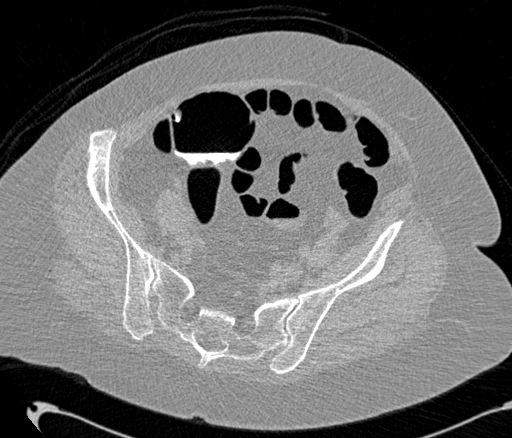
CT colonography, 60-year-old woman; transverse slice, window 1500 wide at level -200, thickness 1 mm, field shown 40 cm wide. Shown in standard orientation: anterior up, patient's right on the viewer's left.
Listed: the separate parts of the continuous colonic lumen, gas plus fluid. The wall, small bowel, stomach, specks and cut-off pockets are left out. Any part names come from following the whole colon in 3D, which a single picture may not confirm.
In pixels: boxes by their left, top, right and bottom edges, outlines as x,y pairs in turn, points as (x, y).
Patient supine (face up): fluid settles along the back wall.
The slice lies about 6 cm below the top of the iliac crests. The open lumen of the colon shows in 4 places.
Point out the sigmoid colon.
On the patient's right, (l=188, t=168, r=219, b=222), 2.2 cm wide, gas-filled, no fluid; sigmoid colon near the descending colon, on the patient's left, outline (347,162,354,168,362,169,376,183,376,193,371,205,366,214,362,216,352,213,345,196,348,191,346,188,342,188,339,182,338,172,341,166), 2.3 cm wide, gas only.
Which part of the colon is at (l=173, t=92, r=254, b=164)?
Cecum, 5.3 cm wide, about 10% fluid, tagged bright, near 1040 HU, up to 12 mm deep, fluid at (l=176, t=149, r=237, b=164).
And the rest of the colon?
Stretch from the ascending colon to the cecum, on the patient's right, (l=154, t=120, r=170, b=151), 1.2 cm wide, gas-filled, no fluid.
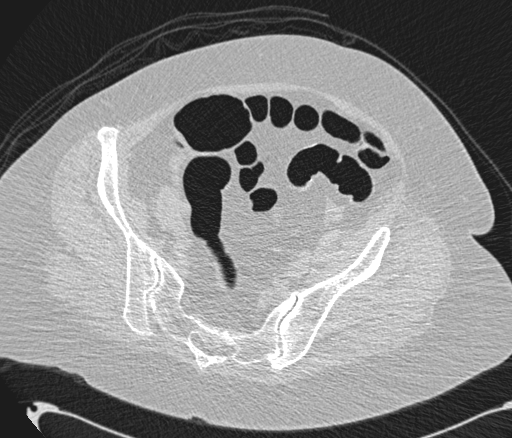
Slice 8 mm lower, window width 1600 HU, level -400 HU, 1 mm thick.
The open lumen of the colon shows in 3 places.
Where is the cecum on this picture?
On the patient's right, (l=174, t=95, r=250, b=150), 4.2 cm wide, filled with gas.
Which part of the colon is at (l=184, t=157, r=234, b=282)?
Sigmoid colon near the rectum, 3.1 cm wide, filled with gas.
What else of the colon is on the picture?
Sigmoid colon near the descending colon, on the patient's left, outline (320,144,336,151,337,164,342,161,343,156,348,156,367,173,371,186,363,199,354,200,351,193,341,192,340,185,332,182,321,170,312,173,309,179,300,185,290,180,288,168,293,158,299,152), 2.2 cm wide, gas-filled, no fluid.
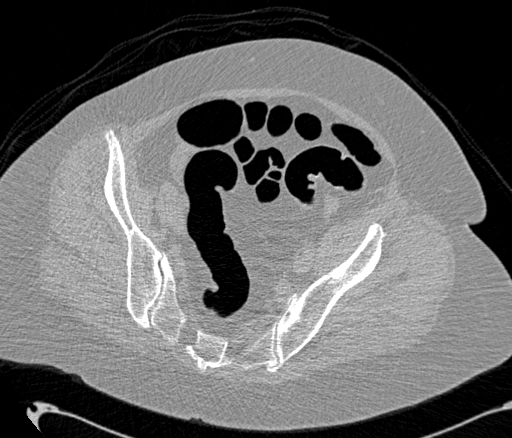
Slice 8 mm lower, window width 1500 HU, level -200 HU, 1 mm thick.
3 separate pieces of colon lumen.
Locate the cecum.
On the patient's right, (l=177, t=100, r=242, b=146), 3.4 cm wide, gas only.
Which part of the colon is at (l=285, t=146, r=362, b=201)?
Sigmoid colon, 2.0 cm wide, filled with gas.
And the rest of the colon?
Sigmoid colon near the rectum, on the patient's right, outline (211,150,229,156,236,167,236,178,229,189,219,184,213,189,221,202,222,233,231,240,248,279,245,300,224,316,204,302,205,292,215,293,219,285,187,224,191,203,185,187,186,168,197,153), 2.8 cm wide, gas only.